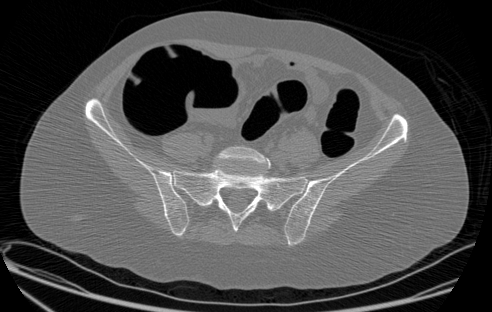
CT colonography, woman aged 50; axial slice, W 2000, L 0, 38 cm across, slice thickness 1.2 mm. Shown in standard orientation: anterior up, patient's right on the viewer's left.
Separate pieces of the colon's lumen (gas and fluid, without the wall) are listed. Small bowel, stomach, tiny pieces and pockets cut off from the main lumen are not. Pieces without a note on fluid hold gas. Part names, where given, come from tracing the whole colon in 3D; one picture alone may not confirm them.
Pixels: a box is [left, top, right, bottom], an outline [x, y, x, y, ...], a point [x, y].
Position: supine (lying on the back), as the fluid layers on the back side.
Level: about 3 cm below the iliac crests. 4 separate pieces of colon lumen.
1. Cecum near the ascending colon, on the patient's right: [123, 45, 237, 135]; 4.4 cm wide; 5% of it is fluid, untagged (30 HU), up to 10 mm deep, fluid at [196, 107, 230, 119].
2. Sigmoid colon, near the midline: outline [264, 96, 272, 97, 276, 102, 280, 109, 278, 117, 276, 121, 262, 134, 253, 139, 246, 139, 242, 135, 243, 125, 250, 116, 256, 103]; 2.0 cm wide.
3. Sigmoid colon, on the patient's left: [278, 80, 306, 111]; 2.1 cm wide.
4. Junction of the sigmoid and descending colon, on the patient's left: [321, 90, 358, 156]; 2.1 cm wide.